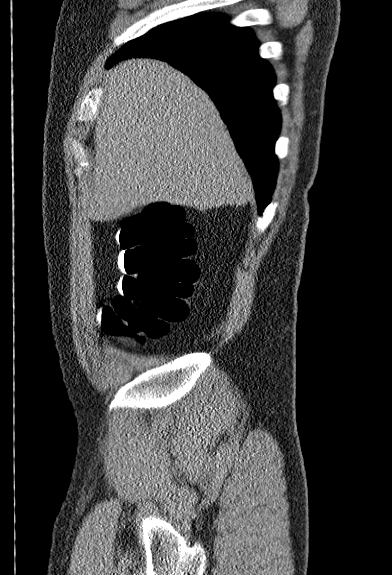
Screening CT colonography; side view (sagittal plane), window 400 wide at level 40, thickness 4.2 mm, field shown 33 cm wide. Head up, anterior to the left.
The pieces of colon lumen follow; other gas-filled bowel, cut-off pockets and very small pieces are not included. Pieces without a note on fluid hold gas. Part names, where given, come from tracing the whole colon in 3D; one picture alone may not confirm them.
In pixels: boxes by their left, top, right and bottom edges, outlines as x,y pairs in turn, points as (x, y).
Patient prone (face down): fluid settles along the front wall.
The plane lies 12 cm right of the midline. The open lumen of the colon shows in 2 places.
| Part | Place | Width | Content |
| --- | --- | --- | --- |
| ascending colon | outline (105,309,110,310,113,315,118,319,123,327,122,328,124,329,123,332,108,331,105,329,104,325,99,322,99,314,103,313) | 1.3 cm | 10% of it is fluid, tagged (430 HU), up to 3 mm deep, fluid at (l=99, t=313, r=102, b=323) |
| ascending colon near the hepatic flexure | (l=113, t=204, r=197, b=335) | 3.4 cm | under 5% fluid, tagged bright, near 880 HU, up to 8 mm deep, fluid at (l=119, t=251, r=128, b=273) and (l=118, t=278, r=124, b=292) |